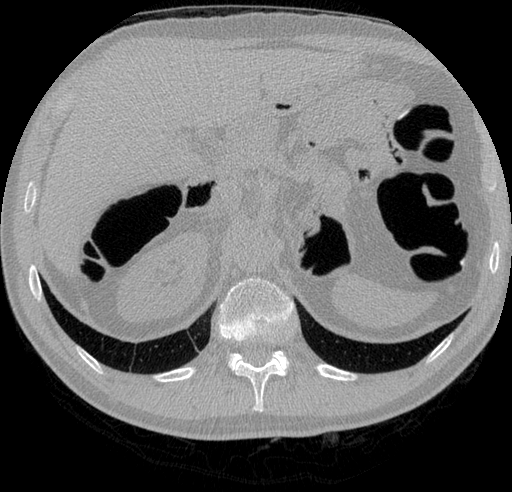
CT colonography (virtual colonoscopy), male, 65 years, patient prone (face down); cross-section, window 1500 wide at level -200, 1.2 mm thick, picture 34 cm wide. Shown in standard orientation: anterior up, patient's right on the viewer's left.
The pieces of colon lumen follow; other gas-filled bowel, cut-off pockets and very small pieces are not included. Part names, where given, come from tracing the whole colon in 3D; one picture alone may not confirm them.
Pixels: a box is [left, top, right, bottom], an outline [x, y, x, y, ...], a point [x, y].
The slice lies about 12 cm above the iliac crests. The open lumen of the colon shows in 6 places.
1. Hepatic flexure, on the patient's right: [82, 260, 103, 280]; 0.9 cm wide; filled with gas.
2. Hepatic flexure, on the patient's right: [84, 242, 98, 257]; 0.6 cm wide; no fluid.
3. Transverse colon running into the hepatic flexure, on the patient's right: outline [163, 186, 174, 186, 179, 190, 180, 203, 176, 212, 171, 216, 164, 215, 168, 224, 162, 230, 123, 263, 113, 265, 92, 238, 102, 216, 121, 201]; 3.2 cm wide; gas only.
4. Descending colon, on the patient's left: outline [402, 173, 438, 174, 451, 182, 452, 194, 445, 199, 433, 196, 425, 181, 420, 189, 429, 208, 452, 203, 456, 207, 453, 224, 460, 224, 466, 233, 466, 249, 458, 260, 457, 271, 437, 279, 420, 277, 411, 264, 412, 257, 447, 254, 429, 244, 405, 248, 388, 229, 379, 206, 378, 189, 380, 184]; 3.0 cm wide; no fluid.
5. Transverse colon, on the patient's left: outline [420, 105, 444, 109, 447, 113, 450, 131, 438, 127, 425, 127, 419, 131, 421, 137, 418, 139, 417, 146, 414, 149, 404, 147, 395, 135, 395, 124]; 1.6 cm wide; filled with gas.
6. Left colic (splenic) flexure running into the transverse colon, on the patient's left: [424, 139, 452, 161]; 1.4 cm wide; no fluid.